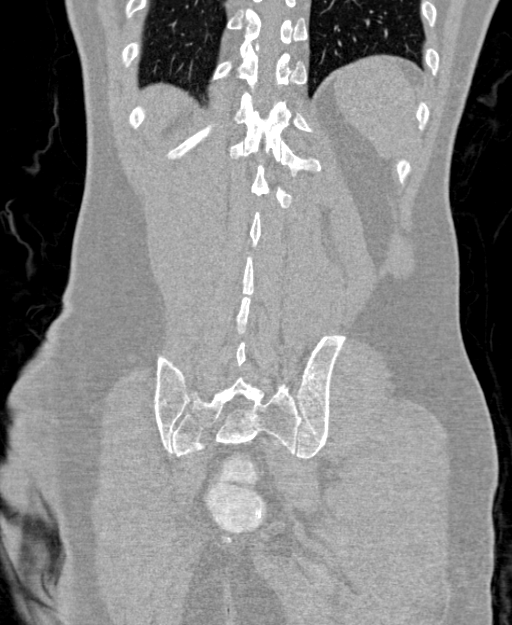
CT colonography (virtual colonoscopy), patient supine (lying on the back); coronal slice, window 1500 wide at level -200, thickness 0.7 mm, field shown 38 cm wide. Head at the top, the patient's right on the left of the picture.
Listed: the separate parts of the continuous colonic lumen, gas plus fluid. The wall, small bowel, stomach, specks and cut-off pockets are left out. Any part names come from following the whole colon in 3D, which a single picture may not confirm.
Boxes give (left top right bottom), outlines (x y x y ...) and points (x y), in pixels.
Colon lumen: one piece.
| Part | Side | Place | Width | Content |
| --- | --- | --- | --- | --- |
| rectum near the sigmoid colon | near the midline | (204 461 266 531) | 3.4 cm | filled with fluid, tagged bright, near 290 HU |